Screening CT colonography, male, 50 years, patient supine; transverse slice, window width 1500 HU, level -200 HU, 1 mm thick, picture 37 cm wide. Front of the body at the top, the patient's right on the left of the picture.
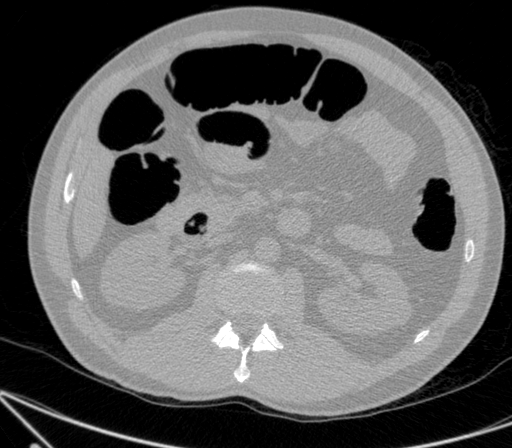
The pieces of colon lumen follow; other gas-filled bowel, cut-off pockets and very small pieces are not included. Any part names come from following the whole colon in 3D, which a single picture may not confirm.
Boxes give (left top right bottom), outlines (x y x y ...) and points (x y), in pixels.
Height: about 10 cm above the iliac crests. The open lumen of the colon shows in 5 places.
1. Transverse colon running into the right colic (hepatic) flexure, on the patient's right: (99 90 163 150); 3.6 cm wide; gas-filled, no fluid.
2. Right colic (hepatic) flexure running into the ascending colon, on the patient's right: (109 153 179 224); 3.7 cm wide; filled with gas.
3. Transverse colon, across the midline: (171 44 320 110); 4.3 cm wide; gas only.
4. Transverse colon, on the patient's left: outline (328 59 354 67 361 74 366 87 362 98 333 120 320 115 322 99 316 102 314 110 306 107 303 102 322 64); 3.3 cm wide; gas only.
5. Descending colon, on the patient's left: (413 179 455 250); 2.7 cm wide; gas only.
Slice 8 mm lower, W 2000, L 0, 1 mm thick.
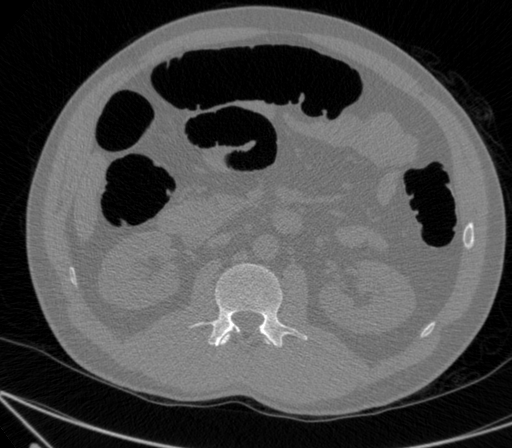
The open lumen of the colon shows in 4 places.
1. Transverse colon near the right colic (hepatic) flexure, on the patient's right: (96 91 153 150); 3.3 cm wide; gas-filled, no fluid.
2. Ascending colon near the right colic (hepatic) flexure, on the patient's right: (101 154 174 225); 4.2 cm wide; gas only.
3. Transverse colon, across the midline: (151 45 361 118); 4.1 cm wide; gas-filled, no fluid.
4. Descending colon, on the patient's left: (404 163 455 246); 2.6 cm wide; filled with gas.
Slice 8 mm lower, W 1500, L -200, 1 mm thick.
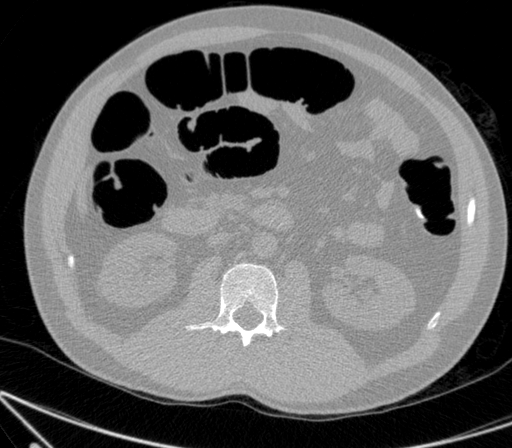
Colon lumen: 7 pieces.
1. Transverse colon near the right colic (hepatic) flexure, on the patient's right: (92 92 149 151); 3.2 cm wide; no fluid.
2. Ascending colon near the right colic (hepatic) flexure, on the patient's right: (93 160 166 227); 2.9 cm wide; gas only.
3. Ascending colon, on the patient's right: (94 162 109 181); 0.8 cm wide; filled with gas.
4. Transverse colon, on the patient's right: (146 51 221 110); 3.7 cm wide; gas-filled, no fluid.
5. Transverse colon, near the midline: (224 53 246 91); 1.6 cm wide; gas only.
6. Transverse colon, on the patient's left: (249 48 353 112); 3.7 cm wide; gas-filled, no fluid.
7. Descending colon, on the patient's left: outline (433 157 439 159 431 163 438 169 446 167 449 174 449 200 453 209 444 217 453 220 454 224 452 229 444 234 428 230 425 225 428 218 423 213 422 206 410 199 407 191 409 184 400 174 404 162 424 161); 2.9 cm wide; gas-filled; some tagged residue lies along the wall.